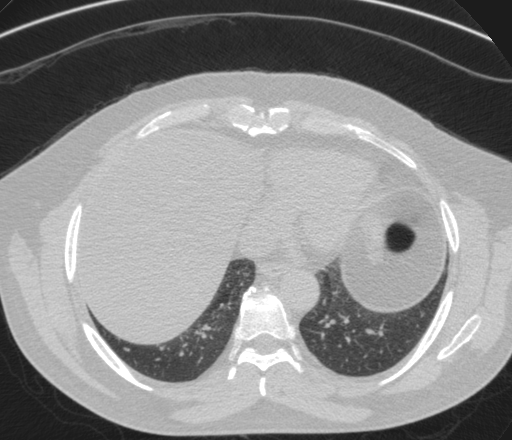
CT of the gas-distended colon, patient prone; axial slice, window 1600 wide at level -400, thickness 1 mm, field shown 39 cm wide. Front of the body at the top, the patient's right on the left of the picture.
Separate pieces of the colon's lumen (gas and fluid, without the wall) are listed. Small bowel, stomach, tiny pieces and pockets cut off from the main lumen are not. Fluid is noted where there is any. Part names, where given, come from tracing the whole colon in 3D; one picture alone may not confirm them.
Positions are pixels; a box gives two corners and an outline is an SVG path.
Height: about 26 cm above the iliac crests. One piece of colon lumen.
1. Loop of colon, on the patient's left: x1=388 y1=225 x2=413 y2=250; 1.7 cm wide.